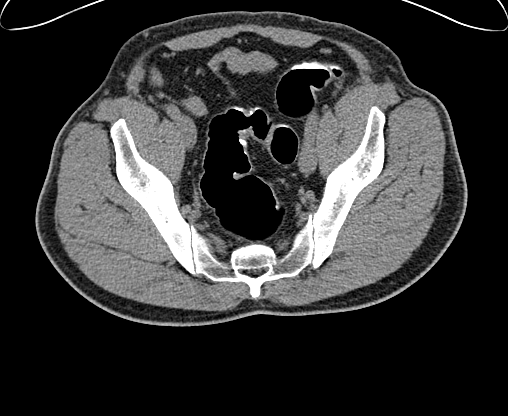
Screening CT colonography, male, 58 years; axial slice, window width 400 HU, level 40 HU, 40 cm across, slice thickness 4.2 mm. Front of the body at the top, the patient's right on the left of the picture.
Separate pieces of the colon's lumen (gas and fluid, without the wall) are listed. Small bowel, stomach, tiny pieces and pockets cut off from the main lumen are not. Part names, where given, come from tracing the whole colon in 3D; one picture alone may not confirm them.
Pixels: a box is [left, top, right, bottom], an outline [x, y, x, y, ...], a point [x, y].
Position: prone (lying on the front), as the fluid layers on the anterior side.
Height: about 10 cm below the top of the iliac crests. The open lumen of the colon shows in 3 places.
Rectum near the sigmoid colon, near the midline, at outline [231, 110, 246, 119, 258, 110, 265, 117, 265, 134, 256, 134, 252, 124, 235, 130, 249, 167, 231, 173, 236, 182, 254, 177, 270, 191, 278, 218, 273, 229, 261, 236, 248, 236, 228, 227, 201, 187, 207, 171, 205, 160, 212, 123]: 4.1 cm wide, gas, with bright residue at its wall. Sigmoid colon, near the midline, at [272, 128, 296, 162]: 1.9 cm wide, no fluid. Sigmoid colon, on the patient's left, at outline [302, 64, 328, 66, 327, 75, 321, 80, 320, 85, 310, 83, 307, 86, 312, 101, 303, 112, 286, 113, 281, 109, 278, 101, 278, 87, 294, 66]: 2.5 cm wide, 10% of it is fluid, tagged bright, near 520 HU, up to 6 mm deep, fluid at [292, 64, 328, 71].